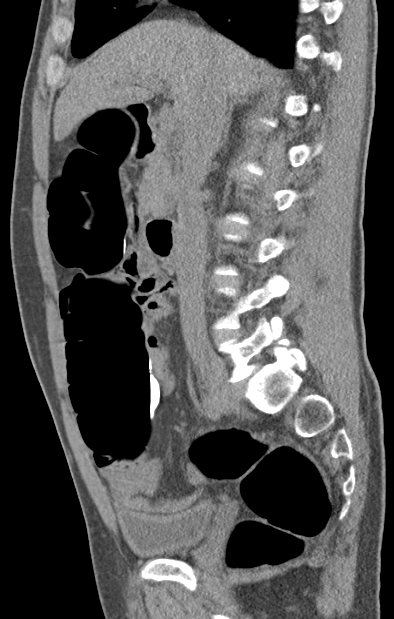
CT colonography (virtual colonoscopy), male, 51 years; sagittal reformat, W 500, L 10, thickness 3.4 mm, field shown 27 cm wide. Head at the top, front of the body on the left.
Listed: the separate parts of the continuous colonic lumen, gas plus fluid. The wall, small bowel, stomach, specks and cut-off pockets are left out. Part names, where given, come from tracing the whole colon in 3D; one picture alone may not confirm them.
Pixels: a box is [left, top, right, bottom], an outline [x, y, x, y, ...], a point [x, y].
The fluid lies against the posterior wall of the bowel, so the patient is supine (face up).
The plane lies 3 cm right of the midline. 5 separate pieces of colon lumen.
Transverse colon running into the right colic (hepatic) flexure at outline [107, 112, 126, 117, 132, 130, 115, 168, 124, 224, 121, 255, 111, 267, 87, 272, 81, 266, 65, 266, 59, 261, 50, 240, 52, 215, 48, 197, 53, 182, 65, 183, 85, 208, 75, 226, 91, 233, 95, 230, 101, 210, 90, 195, 97, 191, 78, 187, 64, 173, 70, 156, 77, 150, 102, 156, 85, 146, 79, 135, 87, 121]: 2.9 cm wide, filled with gas. Ascending colon near the cecum at [65, 281, 158, 456]: 5.4 cm wide, under 5% fluid, tagged bright, near 1310 HU, up to 7 mm deep, fluid at [149, 375, 158, 414]. Upper rectum or lowest sigmoid colon at [192, 431, 264, 476]: 3.0 cm wide, gas-filled, no fluid. Rectum at [228, 524, 300, 565]: 2.8 cm wide, gas only. Rectum near the sigmoid colon at [242, 449, 328, 535]: 4.7 cm wide, gas only.